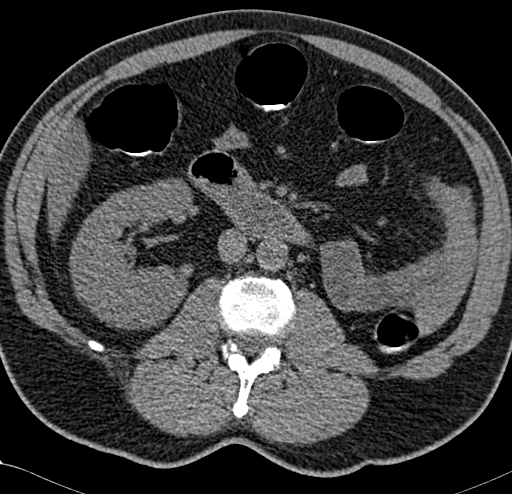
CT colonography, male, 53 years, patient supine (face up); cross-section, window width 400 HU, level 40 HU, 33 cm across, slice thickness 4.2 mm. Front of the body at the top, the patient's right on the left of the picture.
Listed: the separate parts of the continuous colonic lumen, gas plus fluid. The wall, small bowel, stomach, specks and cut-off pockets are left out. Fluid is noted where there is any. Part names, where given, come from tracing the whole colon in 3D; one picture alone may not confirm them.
Boxes give (left top right bottom), outlines (x y x y ...) and points (x y), in pixels.
Height: about 7 cm above the top of the iliac crests. Colon lumen: 4 pieces.
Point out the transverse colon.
Near the midline, (238 45 305 109), 3.3 cm wide, 5% of it is fluid, tagged (250 HU), up to 5 mm deep, fluid at (259 102 284 109); on the patient's left, (339 87 401 141), 3.1 cm wide.
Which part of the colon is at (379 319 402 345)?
Descending colon, 1.4 cm wide.
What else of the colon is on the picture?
Ascending colon near the hepatic flexure, on the patient's right, (91 85 175 151), 3.3 cm wide, gas, with bright residue at its wall.